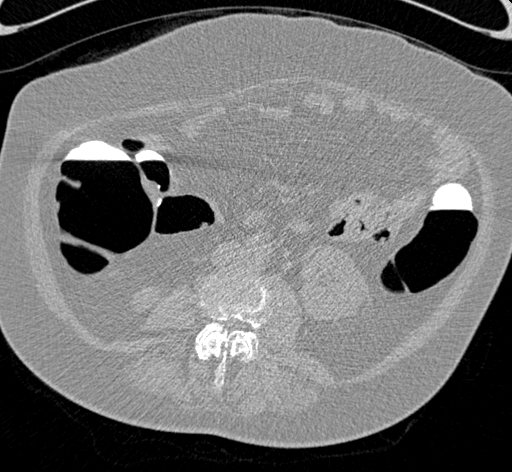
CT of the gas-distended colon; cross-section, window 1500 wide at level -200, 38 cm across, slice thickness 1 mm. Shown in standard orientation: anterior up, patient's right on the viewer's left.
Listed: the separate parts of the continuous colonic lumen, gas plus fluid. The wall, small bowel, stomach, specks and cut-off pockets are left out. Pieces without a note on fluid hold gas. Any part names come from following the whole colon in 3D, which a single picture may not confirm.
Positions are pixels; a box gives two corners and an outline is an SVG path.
Patient prone: fluid settles along the front wall.
Level: about 2 cm above the iliac crests. 3 separate pieces of colon lumen.
Colonic loop, on the patient's right, at x1=56 y1=141 x2=168 y2=252: 5.5 cm wide, 15% of it is fluid, contrast-tagged, about 1240 HU, up to 17 mm deep, fluid at x1=66 y1=141 x2=162 y2=163. Colonic loop, on the patient's right, at outline M62 243L74 247L84 248L104 258L107 263L99 270L93 272L85 273L79 271L68 262L67 258L63 254L61 249Z: 1.7 cm wide. Colonic loop, on the patient's left, at outline M447 183L460 184L467 190L476 220V231L464 256L450 272L423 289L413 292L402 279L403 289L387 287L381 277L383 270L389 262L396 267L397 253L419 233L435 191Z: 3.8 cm wide, fluid fills about 15%, tagged (910 HU), up to 22 mm deep, fluid at x1=429 y1=183 x2=472 y2=212.
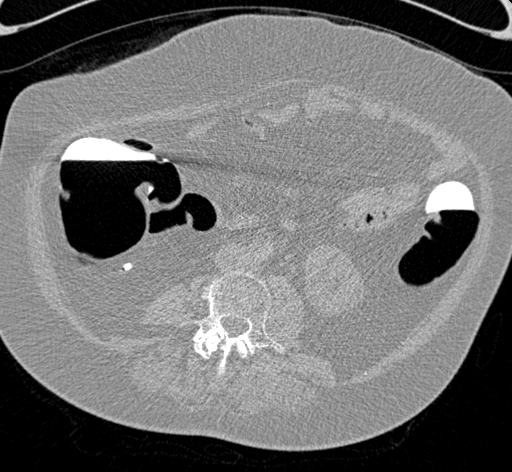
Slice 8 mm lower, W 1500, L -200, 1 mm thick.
3 separate pieces of colon lumen.
Colonic loop, on the patient's right, at x1=60 y1=138 x2=180 y2=257: 5.6 cm wide, fluid fills about 15%, tagged bright, near 1310 HU, up to 19 mm deep, fluid at x1=63 y1=138 x2=154 y2=163. Colonic loop, on the patient's left, at outline M448 181L463 183L471 194L478 218L473 236L454 263L442 273L424 283L407 282L399 271L400 261L423 236L432 239L425 228L427 223L443 224L437 210V186Z: 2.8 cm wide, fluid fills about 25%, tagged (900 HU), up to 23 mm deep, fluid at x1=437 y1=181 x2=474 y2=211. Colonic loop, on the patient's left, at x1=427 y1=191 x2=433 y2=211: 0.6 cm wide, fluid-filled, almost no gas, tagged (910 HU).
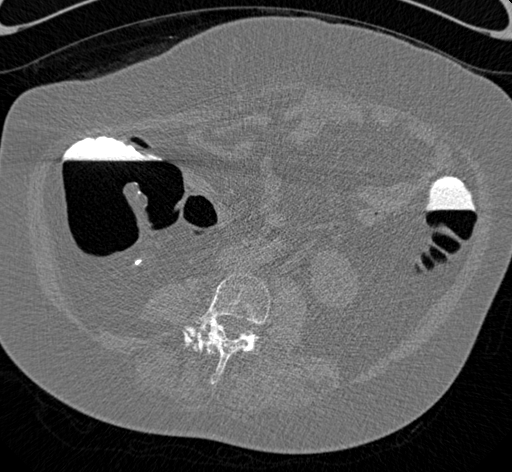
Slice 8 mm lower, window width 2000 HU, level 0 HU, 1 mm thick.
Colon lumen: 4 pieces.
Colonic loop, on the patient's right, at x1=63 y1=136 x2=183 y2=255: 4.8 cm wide, fluid fills about 20%, contrast-tagged, about 1350 HU, up to 21 mm deep, fluid at x1=64 y1=136 x2=161 y2=163. Colonic loop, on the patient's left, at x1=427 y1=176 x2=475 y2=238: 3.2 cm wide, about 60% fluid, tagged (950 HU), up to 27 mm deep, fluid at x1=427 y1=176 x2=474 y2=212. Colonic loop, on the patient's left, at x1=430 y1=248 x2=444 y2=258: 0.6 cm wide. Colonic loop, on the patient's left, at outline M436 233L437 236L443 235L452 239L458 244V247L451 252L446 250L433 240V237L436 235Z: 0.9 cm wide.